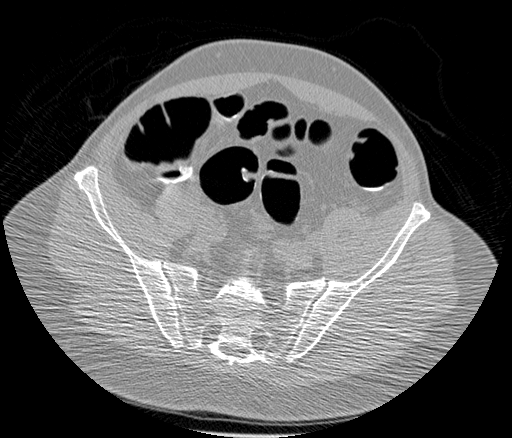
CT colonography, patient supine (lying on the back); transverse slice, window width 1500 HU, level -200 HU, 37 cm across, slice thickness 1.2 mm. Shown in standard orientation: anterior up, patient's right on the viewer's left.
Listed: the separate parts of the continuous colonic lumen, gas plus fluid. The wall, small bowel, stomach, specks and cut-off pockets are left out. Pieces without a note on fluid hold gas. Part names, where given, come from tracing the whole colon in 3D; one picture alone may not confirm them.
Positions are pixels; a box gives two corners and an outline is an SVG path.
The slice lies about 7 cm below the iliac crests. The open lumen of the colon shows in 8 places.
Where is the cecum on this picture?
On the patient's right, x1=125 y1=97 x2=210 y2=163, 2.8 cm wide.
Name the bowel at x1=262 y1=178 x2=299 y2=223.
Sigmoid colon, 2.6 cm wide.
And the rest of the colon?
Sigmoid colon, near the midline, x1=200 y1=147 x2=257 y2=204, 2.9 cm wide.
Sigmoid colon, near the midline, x1=267 y1=160 x2=295 y2=173, 0.8 cm wide.
Sigmoid colon, near the midline, x1=273 y1=125 x2=289 y2=138, 0.8 cm wide.
Sigmoid colon, on the patient's left, x1=295 y1=120 x2=305 y2=138, 0.8 cm wide.
Sigmoid colon, on the patient's left, x1=309 y1=120 x2=329 y2=142, 1.4 cm wide.
Sigmoid colon, on the patient's left, x1=350 y1=129 x2=397 y2=190, 3.0 cm wide, a trace of fluid.